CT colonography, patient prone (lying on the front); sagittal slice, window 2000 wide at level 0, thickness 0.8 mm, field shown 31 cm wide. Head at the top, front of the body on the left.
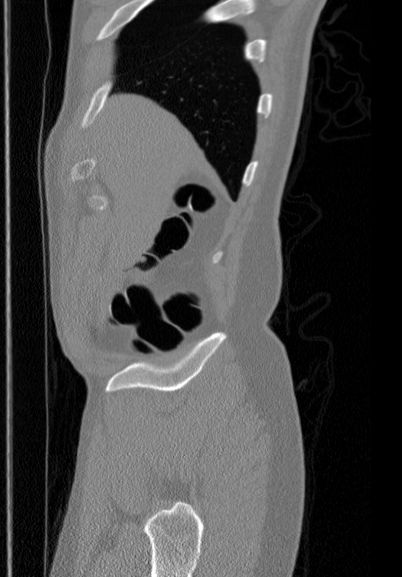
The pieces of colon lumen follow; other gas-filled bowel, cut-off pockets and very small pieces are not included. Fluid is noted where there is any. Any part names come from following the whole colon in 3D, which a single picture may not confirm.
In pixels: boxes by their left, top, right and bottom edges, outlines as x,y pairs in turn, points as (x, y).
The plane lies 13 cm right of the midline. The open lumen of the colon shows in 4 places.
1. Cecum: outline (133,286,146,289,158,308,159,318,180,334,181,339,173,347,163,350,139,335,138,322,122,323,114,317,109,304,117,295,121,295,130,307,127,291); 2.1 cm wide.
2. Cecum: (l=134, t=341, r=149, b=352); 0.6 cm wide.
3. Cecum-ascending junction: outline (180,294,185,295,194,301,194,303,188,303,197,308,200,315,199,322,188,330,183,329,174,323,168,317,163,307,167,301); 1.9 cm wide.
4. Right colic (hepatic) flexure: outline (188,184,193,184,194,186,201,187,208,192,213,199,209,207,207,207,204,210,195,209,192,204,192,194,188,196,185,205,179,205,176,202,175,197,179,190,187,186); 1.4 cm wide.